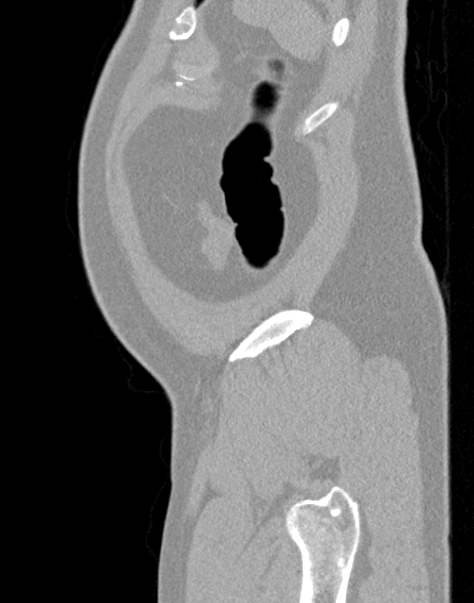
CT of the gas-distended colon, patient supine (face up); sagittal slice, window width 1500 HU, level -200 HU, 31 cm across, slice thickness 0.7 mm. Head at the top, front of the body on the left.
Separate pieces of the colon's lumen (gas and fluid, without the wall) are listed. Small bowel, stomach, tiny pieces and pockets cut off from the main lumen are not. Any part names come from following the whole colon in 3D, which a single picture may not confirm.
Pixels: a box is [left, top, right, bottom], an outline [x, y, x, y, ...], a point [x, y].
The plane lies 12 cm left of the midline. The open lumen of the colon shows in 2 places.
1. Descending colon: [221, 123, 282, 266]; 3.4 cm wide; gas-filled, no fluid.
2. Descending colon near the left colic (splenic) flexure: [256, 83, 273, 108]; 1.0 cm wide; gas only.